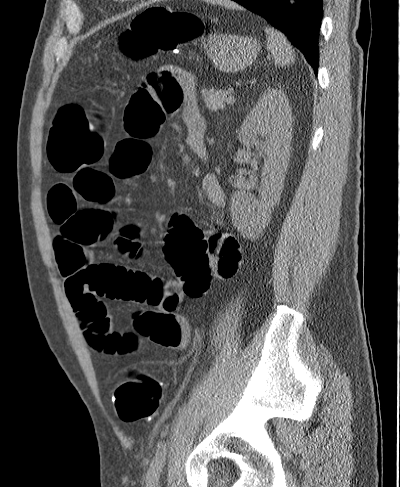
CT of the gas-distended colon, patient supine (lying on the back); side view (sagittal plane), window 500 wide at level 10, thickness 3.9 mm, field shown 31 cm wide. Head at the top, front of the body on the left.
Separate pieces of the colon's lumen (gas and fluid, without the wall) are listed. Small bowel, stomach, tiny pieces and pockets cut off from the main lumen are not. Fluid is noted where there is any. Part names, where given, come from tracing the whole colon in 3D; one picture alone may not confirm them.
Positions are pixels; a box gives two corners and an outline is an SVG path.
The plane lies 7 cm left of the midline. Colon lumen: 3 pieces.
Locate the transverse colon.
x1=48 y1=106 x2=101 y2=171, 3.3 cm wide; left colic (splenic) flexure running into the transverse colon, outline M152 8L164 9L171 15L190 14L198 20L201 31L191 38L177 41L172 48L157 47L147 53L131 54L121 45L122 37L128 32L134 35L136 33L132 28L133 21Z, 3.1 cm wide.
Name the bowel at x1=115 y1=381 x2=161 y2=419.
Sigmoid colon near the descending colon, 2.5 cm wide, almost all gas.